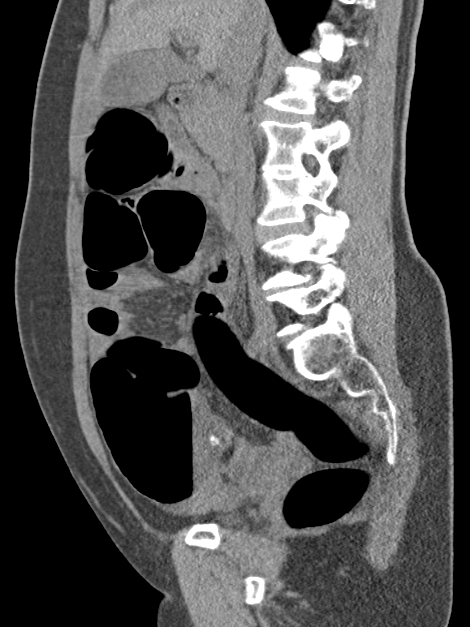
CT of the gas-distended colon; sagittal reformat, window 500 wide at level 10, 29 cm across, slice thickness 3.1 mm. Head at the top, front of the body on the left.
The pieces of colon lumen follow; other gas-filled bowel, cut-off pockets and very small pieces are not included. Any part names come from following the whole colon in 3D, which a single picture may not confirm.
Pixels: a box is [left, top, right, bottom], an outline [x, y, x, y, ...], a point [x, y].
The fluid lies against the back wall of the bowel, so the patient is supine (lying on the back).
The plane lies 3 cm right of the midline. The open lumen of the colon shows in 6 places.
1. Colonic loop: [84, 193, 145, 269]; 3.5 cm wide; gas-filled, no fluid.
2. Colonic loop: [87, 111, 166, 192]; 3.6 cm wide; gas only.
3. Colonic loop: [91, 339, 217, 501]; 5.9 cm wide; fluid fills about 15%, not tagged, about 20 HU, up to 18 mm deep, fluid at [188, 395, 217, 490].
4. Colonic loop: [139, 192, 204, 262]; 3.5 cm wide; filled with gas.
5. Colonic loop: outline [201, 319, 222, 325, 250, 364, 260, 366, 302, 398, 331, 413, 346, 431, 353, 455, 334, 460, 321, 458, 295, 427, 275, 427, 235, 402, 205, 363, 196, 330]; 2.7 cm wide; no fluid.
6. Rectum: [286, 471, 365, 526]; 3.0 cm wide; gas-filled, no fluid.